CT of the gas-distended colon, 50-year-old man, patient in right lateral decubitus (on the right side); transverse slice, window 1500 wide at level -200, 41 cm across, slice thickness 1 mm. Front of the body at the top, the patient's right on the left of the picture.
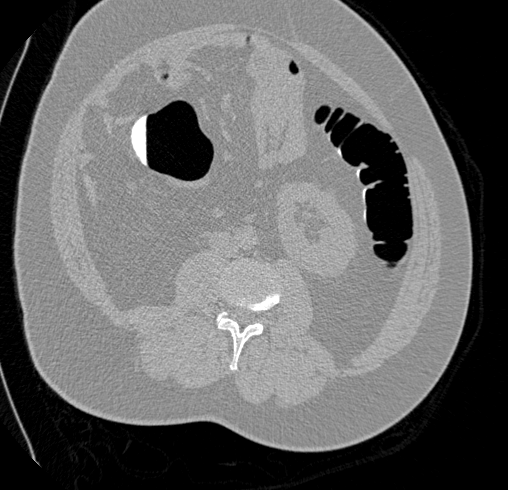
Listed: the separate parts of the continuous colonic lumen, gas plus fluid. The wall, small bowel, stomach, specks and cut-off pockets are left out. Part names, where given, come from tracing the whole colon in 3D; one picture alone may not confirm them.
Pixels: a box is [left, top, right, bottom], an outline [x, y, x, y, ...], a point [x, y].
Height: about 3 cm above the top of the iliac crests. Colon lumen: 4 pieces.
Loop of colon, on the patient's right, at [132, 117, 145, 163]: 1.1 cm wide, filled with fluid, contrast-tagged, about 960 HU. Cecum, on the patient's right, at [147, 101, 213, 180]: 4.7 cm wide, gas only. Descending colon, on the patient's left, at [315, 106, 329, 123]: 1.0 cm wide, gas only. Descending colon, on the patient's left, at outline [337, 108, 342, 110, 337, 122, 349, 113, 359, 119, 354, 129, 370, 124, 388, 134, 389, 141, 397, 146, 394, 152, 401, 154, 405, 165, 403, 175, 407, 182, 403, 186, 409, 194, 406, 197, 411, 208, 412, 233, 403, 241, 406, 250, 391, 262, 393, 266, 375, 253, 374, 245, 386, 242, 375, 240, 367, 224, 366, 191, 382, 180, 364, 184, 360, 172, 369, 166, 363, 161, 352, 165, 345, 160, 342, 143, 334, 145, 332, 130, 325, 130]: 3.7 cm wide, gas, with bright residue at its wall.